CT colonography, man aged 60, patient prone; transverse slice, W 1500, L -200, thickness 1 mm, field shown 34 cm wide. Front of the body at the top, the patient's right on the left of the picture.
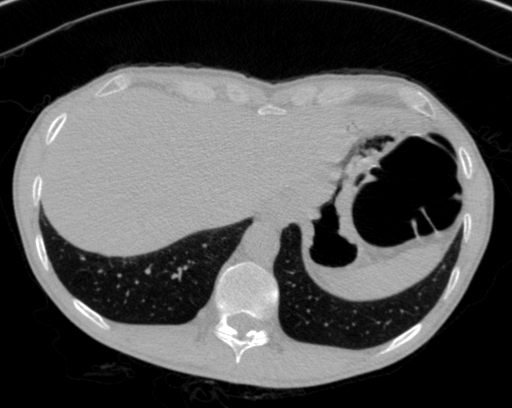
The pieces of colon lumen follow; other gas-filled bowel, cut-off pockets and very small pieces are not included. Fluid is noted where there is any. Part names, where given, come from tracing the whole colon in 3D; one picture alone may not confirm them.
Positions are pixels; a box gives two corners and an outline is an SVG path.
Height: about 19 cm above the iliac crests. Colon lumen: 2 pieces.
Splenic flexure, on the patient's left, at x1=353 y1=137 x2=460 y2=245: 4.4 cm wide. Splenic flexure, on the patient's left, at x1=431 y1=134 x2=453 y2=153: 0.4 cm wide.